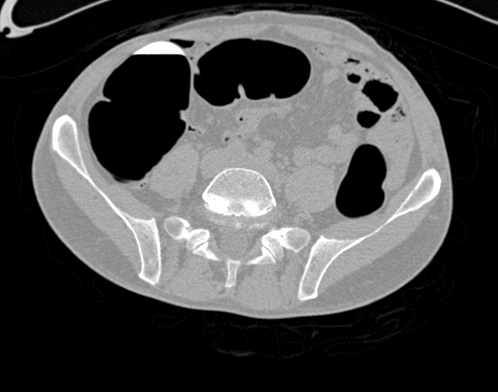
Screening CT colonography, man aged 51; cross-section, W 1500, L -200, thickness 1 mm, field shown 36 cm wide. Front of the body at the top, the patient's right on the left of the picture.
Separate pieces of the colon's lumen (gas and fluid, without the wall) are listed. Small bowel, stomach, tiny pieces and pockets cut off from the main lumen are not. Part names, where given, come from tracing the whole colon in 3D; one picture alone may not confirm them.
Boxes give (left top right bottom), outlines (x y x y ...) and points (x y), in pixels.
The fluid lies against the front wall of the bowel, so the patient is prone.
Level: about 4 cm below the iliac crests. The open lumen of the colon shows in 3 places.
1. Cecum near the ascending colon, on the patient's right: (89 42 189 180); 5.6 cm wide; fluid fills about 5%, contrast-tagged, about 1120 HU, up to 10 mm deep, fluid at (133 42 181 55).
2. Sigmoid colon, across the midline: (194 39 309 105); 3.9 cm wide; gas only.
3. Junction of the sigmoid and descending colon, on the patient's left: (336 145 385 216); 3.1 cm wide; gas only.
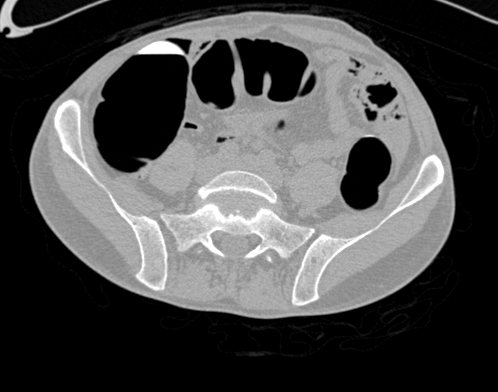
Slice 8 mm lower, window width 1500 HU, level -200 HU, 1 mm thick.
The open lumen of the colon shows in 5 places.
1. Cecum near the ascending colon, on the patient's right: (94 42 187 171); 5.8 cm wide; fluid fills about 5%, tagged bright, near 1140 HU, up to 10 mm deep, fluid at (135 42 180 54).
2. Sigmoid colon, near the midline: (192 40 233 108); 2.8 cm wide; gas only.
3. Sigmoid colon, near the midline: (235 39 307 100); 2.6 cm wide; no fluid.
4. Sigmoid colon, on the patient's left: (301 74 314 95); 0.6 cm wide; filled with gas.
5. Junction of the sigmoid and descending colon, on the patient's left: (341 138 390 208); 3.0 cm wide; gas only.
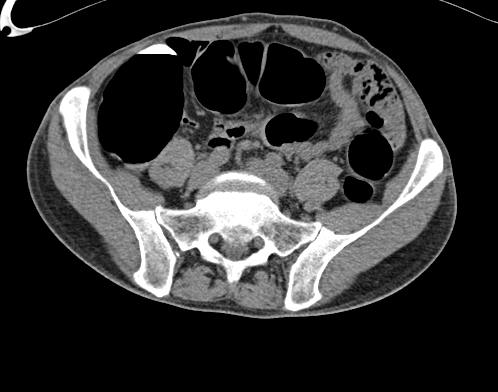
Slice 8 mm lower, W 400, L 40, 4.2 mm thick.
The open lumen of the colon shows in 6 places.
1. Cecum near the ascending colon, on the patient's right: (99 46 182 161); 5.6 cm wide; a little fluid, tagged bright, near 1170 HU, up to 7 mm deep, fluid at (139 46 173 55).
2. Sigmoid colon, near the midline: (193 42 244 111); 3.0 cm wide; gas only.
3. Sigmoid colon, near the midline: (241 43 260 79); 1.4 cm wide; no fluid.
4. Sigmoid colon, on the patient's left: (260 45 323 102); 3.4 cm wide; no fluid.
5. Junction of the sigmoid and descending colon, on the patient's left: (346 178 370 199); 1.4 cm wide; no fluid.
6. Junction of the sigmoid and descending colon, on the patient's left: (350 135 391 177); 3.0 cm wide; no fluid.